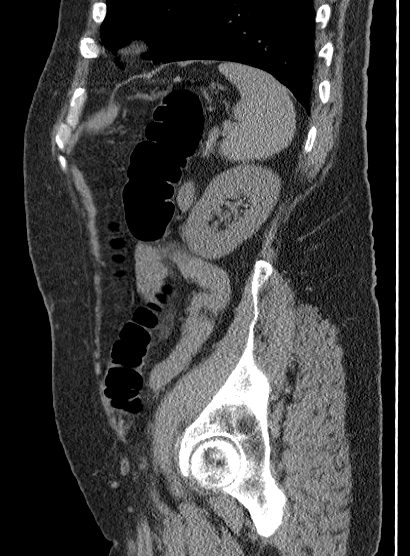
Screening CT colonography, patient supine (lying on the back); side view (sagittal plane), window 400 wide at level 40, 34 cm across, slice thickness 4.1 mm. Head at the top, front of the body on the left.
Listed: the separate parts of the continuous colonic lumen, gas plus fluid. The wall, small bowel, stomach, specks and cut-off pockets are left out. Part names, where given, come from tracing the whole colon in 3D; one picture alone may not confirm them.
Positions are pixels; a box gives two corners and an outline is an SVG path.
The plane lies 9 cm left of the midline. 5 separate pieces of colon lumen.
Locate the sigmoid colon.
Outline M113 369L132 372L137 374L140 378L139 386L133 384L128 388L130 392L135 393L127 396L120 406L115 404V398L106 394V391L111 389L107 383V377L110 371Z, 1.8 cm wide, no fluid; sigmoid colon near the descending colon, x1=113 y1=324 x2=148 y2=363, 1.9 cm wide, filled with gas; x1=128 y1=400 x2=138 y2=410, 0.6 cm wide, gas only.
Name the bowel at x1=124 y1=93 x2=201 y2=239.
Descending colon running into the left colic (splenic) flexure, 3.3 cm wide, gas-filled, no fluid.
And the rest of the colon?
Sigmoid-descending junction, x1=136 y1=309 x2=154 y2=325, 1.1 cm wide, gas only.